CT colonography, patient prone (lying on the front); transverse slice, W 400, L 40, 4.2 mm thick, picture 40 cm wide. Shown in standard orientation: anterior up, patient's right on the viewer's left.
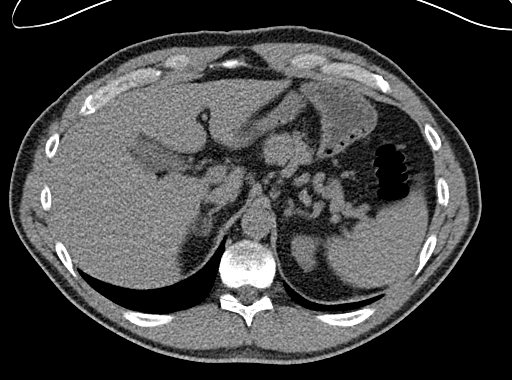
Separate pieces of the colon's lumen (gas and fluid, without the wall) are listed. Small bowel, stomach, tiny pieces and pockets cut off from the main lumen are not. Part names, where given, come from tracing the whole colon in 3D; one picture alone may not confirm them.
In pixels: boxes by their left, top, right and bottom edges, outlines as x,y pairs in turn, points as (x, y).
The slice lies about 20 cm above the iliac crests. The open lumen of the colon shows in 3 places.
1. Splenic flexure, on the patient's left: outline (391,153,397,153,402,156,402,158,399,161,395,162,393,165,402,165,404,169,381,176,378,175,378,171,382,169,384,166,376,164,376,160); 1.0 cm wide; no fluid.
2. Splenic flexure, on the patient's left: (l=380, t=185, r=406, b=197); 0.9 cm wide; gas-filled, no fluid.
3. Splenic flexure, on the patient's left: (l=381, t=175, r=405, b=183); 0.4 cm wide; no fluid.